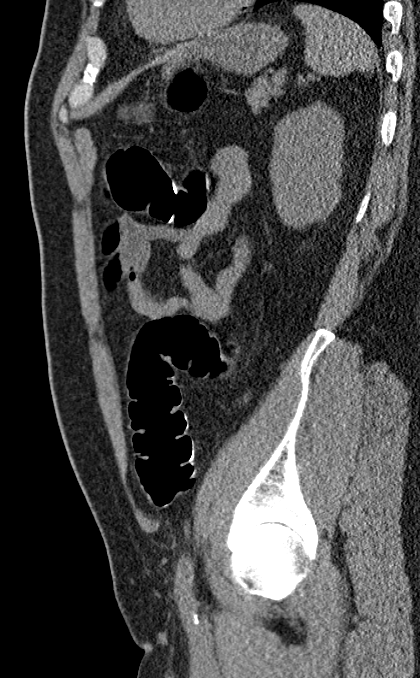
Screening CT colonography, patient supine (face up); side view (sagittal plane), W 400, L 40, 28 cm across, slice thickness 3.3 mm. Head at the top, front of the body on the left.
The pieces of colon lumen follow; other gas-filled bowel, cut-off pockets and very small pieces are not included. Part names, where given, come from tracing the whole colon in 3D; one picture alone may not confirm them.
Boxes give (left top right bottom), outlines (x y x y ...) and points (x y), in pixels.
The plane lies 9 cm left of the midline. 3 separate pieces of colon lumen.
| Part | Place | Width | Content |
| --- | --- | --- | --- |
| transverse colon | outline (131 148 143 149 150 155 170 182 175 196 180 193 190 196 188 183 199 179 204 205 195 218 189 222 177 222 174 209 167 219 153 215 150 211 154 203 152 193 140 209 129 209 118 203 108 177 109 164 115 154 125 155) | 3.2 cm | gas-filled; some tagged residue lies along the wall |
| sigmoid colon near the descending colon | outline (178 317 193 318 216 343 219 368 197 375 191 371 193 357 181 368 171 353 155 353 170 371 163 378 166 386 178 391 179 401 168 414 181 413 185 423 172 439 190 442 189 457 177 466 191 467 188 486 159 504 137 469 137 461 152 454 135 448 134 436 149 431 132 425 130 403 140 399 131 395 129 372 146 326) | 2.6 cm | gas-filled; some tagged residue lies along the wall |
| left colic (splenic) flexure running into the transverse colon | (173 73 204 107) | 1.9 cm | gas only |